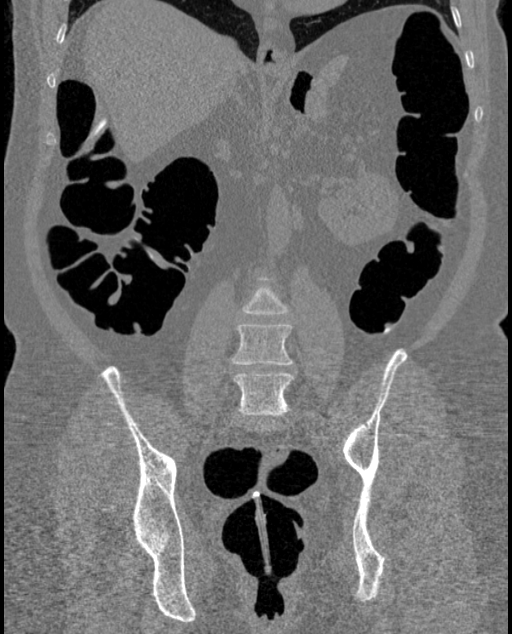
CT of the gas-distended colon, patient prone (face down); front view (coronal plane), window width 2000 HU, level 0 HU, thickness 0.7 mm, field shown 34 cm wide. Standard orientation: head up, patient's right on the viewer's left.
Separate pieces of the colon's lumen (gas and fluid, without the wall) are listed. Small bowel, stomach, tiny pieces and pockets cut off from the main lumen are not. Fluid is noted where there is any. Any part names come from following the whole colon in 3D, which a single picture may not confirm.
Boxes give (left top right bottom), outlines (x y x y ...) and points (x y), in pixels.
Colon lumen: 11 pieces.
| Part | Side | Place | Width | Content |
| --- | --- | --- | --- | --- |
| colon | on the patient's right | outline (54 227 71 229 76 234 78 242 87 240 93 242 96 248 86 252 64 267 55 268 52 263 48 240 50 230) | 2.0 cm | gas |
| colon | on the patient's right | (57 80 94 157) | 2.5 cm | gas |
| colon | on the patient's right | outline (134 244 157 267 178 270 184 278 159 329 152 334 142 332 137 321 132 322 133 332 129 334 112 326 101 328 96 324 96 315 76 302 57 279 100 253 109 267 88 289 96 289 113 273 117 286 106 303 114 305 122 295 122 281 129 285 133 275 119 272 113 262 117 255 125 258 127 253 122 250 131 250) | 3.0 cm | gas |
| colon | on the patient's right | (60 156 134 233) | 3.0 cm | gas |
| colon | on the patient's right | (92 130 113 153) | 0.9 cm | gas |
| colon | on the patient's right | outline (180 158 193 158 207 166 217 189 214 223 205 225 208 233 201 249 194 251 184 243 189 258 173 257 187 271 143 243 143 235 135 229 139 218 147 224 152 222 142 212 153 212 145 206 143 190 148 192 148 183 153 183 160 172) | 4.3 cm | gas |
| colon | near the midline | (204 449 260 497) | 3.1 cm | gas |
| rectum | near the midline | outline (261 495 292 509 301 519 300 526 291 520 295 537 303 546 297 554 295 568 286 576 270 578 273 582 279 578 275 587 283 605 281 614 273 611 272 618 266 612 259 616 255 610 259 577 249 572 241 555 231 552 223 541 227 518 252 499 262 575 275 576 266 525 268 512 264 512) | 2.3 cm | gas, with bright residue at its wall |
| colon | on the patient's left | (268 451 317 495) | 2.2 cm | gas |
| colon | on the patient's left | outline (419 223 438 236 437 271 414 295 399 296 404 303 402 311 395 321 385 321 382 331 359 328 351 318 350 303 354 292 362 289 359 280 363 269 372 261 380 261 379 252 389 242 401 241 406 252 413 253 415 242 407 236) | 2.9 cm | gas |
| colon | on the patient's left | (392 12 468 217) | 4.1 cm | gas |